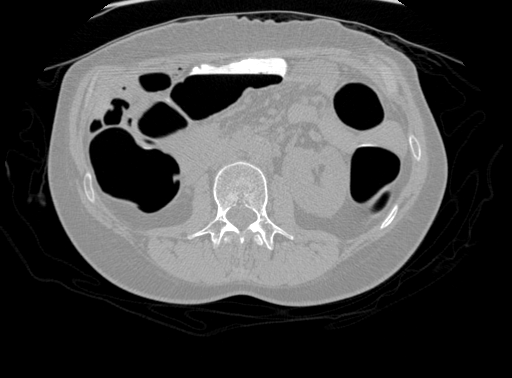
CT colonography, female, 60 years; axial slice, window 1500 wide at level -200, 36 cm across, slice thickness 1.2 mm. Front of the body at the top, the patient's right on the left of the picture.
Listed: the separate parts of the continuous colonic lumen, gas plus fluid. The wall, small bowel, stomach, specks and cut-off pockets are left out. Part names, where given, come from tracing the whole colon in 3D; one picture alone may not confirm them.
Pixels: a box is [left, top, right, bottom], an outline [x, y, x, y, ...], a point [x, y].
Patient prone (lying on the front): fluid settles along the anterior wall.
Level: about 8 cm above the iliac crests. 6 separate pieces of colon lumen.
1. Ascending colon near the hepatic flexure, on the patient's right: [90, 128, 178, 212]; 3.9 cm wide; filled with gas.
2. Hepatic flexure, on the patient's right: [139, 102, 186, 136]; 2.1 cm wide; gas only.
3. Transverse colon near the hepatic flexure, near the midline: outline [247, 59, 282, 66, 280, 81, 259, 87, 247, 86, 233, 102, 198, 119, 192, 118, 171, 97, 174, 87, 183, 83, 195, 67, 209, 65, 218, 68]; 3.3 cm wide; 30% of it is fluid, tagged (620 HU), up to 13 mm deep, fluid at [190, 59, 283, 77].
4. Transverse colon, on the patient's left: [334, 83, 383, 129]; 3.0 cm wide; filled with gas.
5. Descending colon, on the patient's left: [351, 143, 399, 202]; 2.9 cm wide; no fluid.
6. Descending colon, on the patient's left: [375, 194, 387, 209]; 0.5 cm wide; filled with gas.
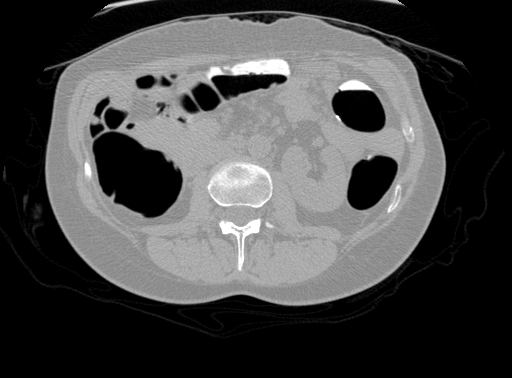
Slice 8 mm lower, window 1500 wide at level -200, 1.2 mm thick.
6 separate pieces of colon lumen.
1. Ascending colon near the hepatic flexure, on the patient's right: [93, 132, 181, 216]; 4.2 cm wide; no fluid.
2. Transverse colon near the hepatic flexure, on the patient's right: [183, 96, 197, 111]; 0.7 cm wide; gas-filled, no fluid.
3. Transverse colon near the hepatic flexure, on the patient's right: [193, 84, 218, 110]; 1.4 cm wide; filled with gas.
4. Transverse colon, near the midline: [211, 60, 288, 96]; 2.0 cm wide; about 50% fluid, tagged (570 HU), up to 13 mm deep, fluid at [211, 60, 288, 78].
5. Transverse colon, on the patient's left: [333, 80, 384, 131]; 2.9 cm wide; fluid fills about 15%, tagged bright, near 830 HU, up to 8 mm deep, fluid at [339, 80, 371, 91].
6. Descending colon, on the patient's left: [348, 156, 396, 209]; 2.6 cm wide; gas-filled, no fluid.
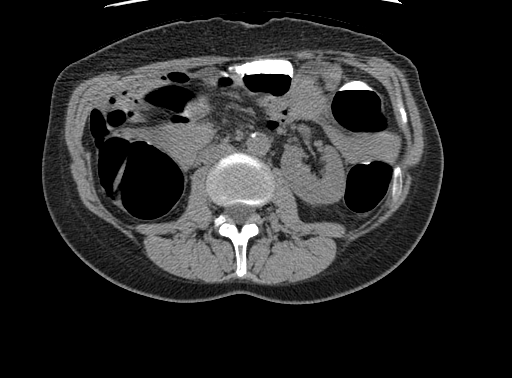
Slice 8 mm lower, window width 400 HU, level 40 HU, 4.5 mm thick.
6 separate pieces of colon lumen.
1. Hepatic flexure running into the ascending colon, on the patient's right: outline [111, 140, 121, 140, 126, 142, 125, 151, 112, 177, 106, 182, 102, 183, 99, 166, 101, 150, 104, 145]; 1.5 cm wide; gas only.
2. Ascending colon, on the patient's right: [123, 142, 177, 217]; 3.7 cm wide; gas only.
3. Sigmoid colon, on the patient's right: [150, 91, 181, 109]; 1.1 cm wide; gas only.
4. Transverse colon, near the midline: [243, 60, 291, 94]; 2.1 cm wide; fluid fills about 50%, tagged bright, near 630 HU, up to 13 mm deep, fluid at [243, 60, 291, 77].
5. Transverse colon, on the patient's left: [333, 82, 378, 130]; 2.9 cm wide; about 10% fluid, tagged (710 HU), up to 7 mm deep, fluid at [340, 82, 370, 91].
6. Descending colon, on the patient's left: [346, 163, 386, 211]; 2.6 cm wide; gas only.